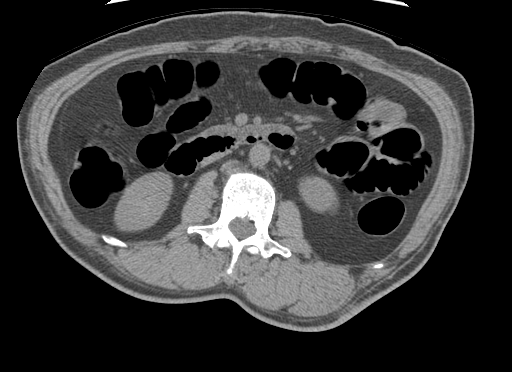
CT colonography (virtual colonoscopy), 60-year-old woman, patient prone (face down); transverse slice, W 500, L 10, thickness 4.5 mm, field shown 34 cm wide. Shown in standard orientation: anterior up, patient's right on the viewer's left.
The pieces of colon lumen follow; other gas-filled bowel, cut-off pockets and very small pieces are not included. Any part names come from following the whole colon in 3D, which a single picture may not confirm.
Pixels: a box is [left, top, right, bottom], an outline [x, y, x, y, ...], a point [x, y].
Height: about 8 cm above the top of the iliac crests. Colon lumen: 7 pieces.
Ascending colon near the hepatic flexure, on the patient's right, at outline [89, 149, 102, 151, 110, 167, 117, 165, 120, 168, 120, 174, 113, 177, 102, 201, 91, 206, 83, 204, 76, 197, 71, 185, 71, 178, 76, 172, 85, 175, 89, 173, 84, 164, 88, 159, 82, 157, 80, 153]: 2.0 cm wide, gas-filled, no fluid. Transverse colon, on the patient's right, at [119, 74, 151, 125]: 1.8 cm wide, filled with gas. Transverse colon, on the patient's right, at [149, 68, 165, 99]: 0.7 cm wide, no fluid. Transverse colon, on the patient's right, at [165, 61, 192, 94]: 1.7 cm wide, gas only. Transverse colon, near the midline, at [200, 66, 213, 80]: 0.7 cm wide, gas-filled, no fluid. Transverse colon, on the patient's left, at outline [278, 60, 285, 60, 293, 65, 289, 80, 291, 87, 296, 83, 298, 71, 303, 64, 309, 64, 311, 72, 314, 73, 317, 64, 324, 63, 338, 69, 335, 74, 337, 79, 348, 76, 357, 80, 363, 87, 364, 95, 353, 109, 346, 114, 340, 114, 336, 109, 343, 104, 333, 95, 327, 94, 322, 103, 315, 100, 311, 91, 306, 100, 298, 98, 291, 89, 276, 91, 264, 76]: 1.8 cm wide, gas only. Descending colon, on the patient's left, at [359, 198, 403, 233]: 2.2 cm wide, gas only.